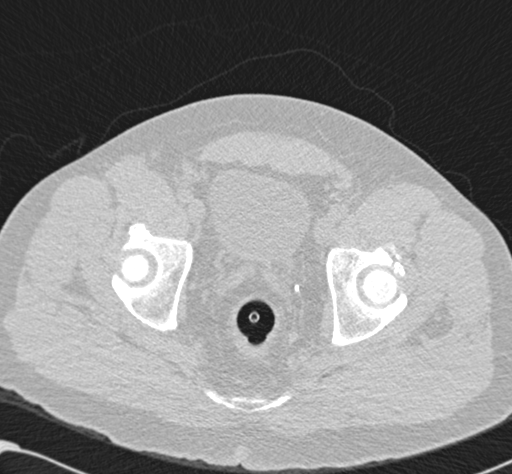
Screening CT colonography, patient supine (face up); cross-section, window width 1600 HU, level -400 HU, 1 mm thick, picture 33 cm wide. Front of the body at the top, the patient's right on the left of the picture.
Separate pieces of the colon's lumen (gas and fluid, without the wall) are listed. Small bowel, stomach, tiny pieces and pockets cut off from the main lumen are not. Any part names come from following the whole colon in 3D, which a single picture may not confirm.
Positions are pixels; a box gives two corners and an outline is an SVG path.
The slice lies about 12 cm below the top of the iliac crests. The open lumen of the colon shows in one place.
1. Rectum, near the midline: x1=238 y1=302 x2=273 y2=343; 2.2 cm wide; filled with gas.